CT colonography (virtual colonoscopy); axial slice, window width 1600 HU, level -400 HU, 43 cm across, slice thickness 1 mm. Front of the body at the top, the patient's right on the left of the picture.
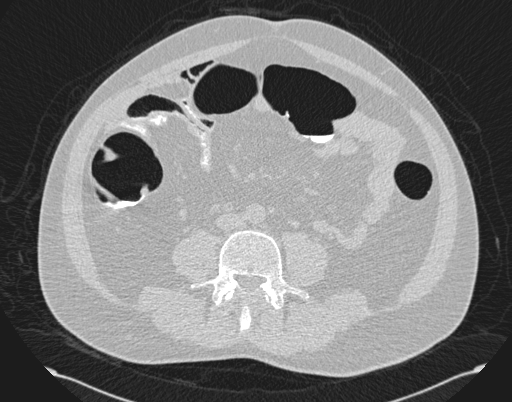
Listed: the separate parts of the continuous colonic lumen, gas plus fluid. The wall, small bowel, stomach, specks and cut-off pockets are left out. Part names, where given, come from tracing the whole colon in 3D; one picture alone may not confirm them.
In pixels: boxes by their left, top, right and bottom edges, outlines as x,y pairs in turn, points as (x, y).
The fluid lies against the back wall of the bowel, so the patient is supine (face up).
Height: about 3 cm above the top of the iliac crests. Colon lumen: 4 pieces.
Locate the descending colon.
On the patient's left, (l=395, t=161, r=431, b=198), 2.8 cm wide, filled with gas.
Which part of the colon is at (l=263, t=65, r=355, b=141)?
Transverse colon, 4.5 cm wide, 5% of it is fluid, contrast-tagged, about 1050 HU, up to 7 mm deep, fluid at (l=305, t=133, r=332, b=141).
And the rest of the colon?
Ascending colon, on the patient's right, outline (119,133,134,135,151,149,160,165,161,178,153,189,149,189,148,183,142,182,137,202,117,208,118,197,96,179,92,173,92,163,99,150,103,152,101,161,104,163,120,156,105,145,107,139), 3.2 cm wide, fluid fills about 5%, contrast-tagged, about 1210 HU, up to 9 mm deep, fluid at (l=116, t=198, r=137, b=208).
Sigmoid colon, near the midline, (l=194, t=65, r=256, b=113), 3.8 cm wide, no fluid.